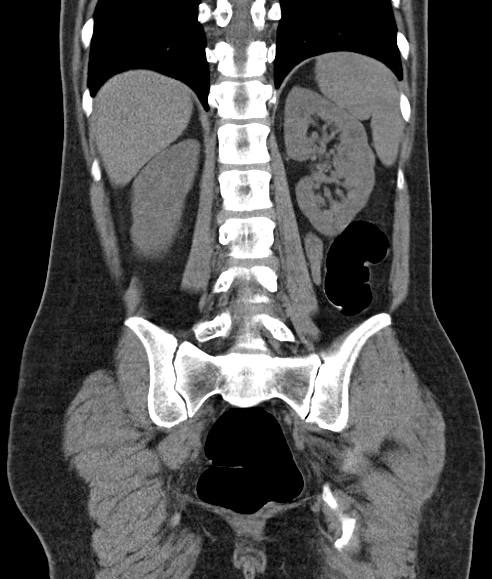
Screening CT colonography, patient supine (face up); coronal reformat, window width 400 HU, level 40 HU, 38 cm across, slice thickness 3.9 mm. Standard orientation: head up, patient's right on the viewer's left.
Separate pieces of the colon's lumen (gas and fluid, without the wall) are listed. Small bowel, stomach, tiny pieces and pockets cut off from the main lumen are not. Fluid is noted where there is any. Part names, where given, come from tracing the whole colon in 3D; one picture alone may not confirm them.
Pixels: a box is [left, top, right, bottom], an outline [x, y, x, y, ...], a point [x, y].
Colon lumen: 2 pieces.
Rectum near the sigmoid colon, across the midline, at [198, 410, 302, 511]: 4.3 cm wide. Descending colon, on the patient's left, at outline [355, 222, 373, 226, 384, 238, 385, 252, 375, 261, 362, 258, 361, 265, 366, 268, 367, 276, 361, 284, 368, 286, 369, 298, 358, 310, 348, 312, 343, 305, 335, 303, 326, 291, 327, 261, 337, 238]: 2.8 cm wide.